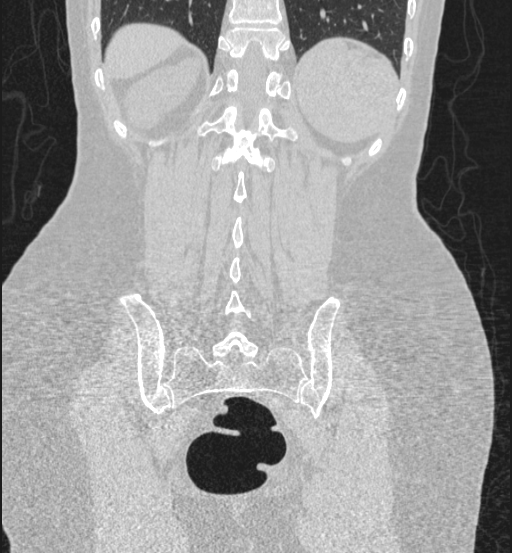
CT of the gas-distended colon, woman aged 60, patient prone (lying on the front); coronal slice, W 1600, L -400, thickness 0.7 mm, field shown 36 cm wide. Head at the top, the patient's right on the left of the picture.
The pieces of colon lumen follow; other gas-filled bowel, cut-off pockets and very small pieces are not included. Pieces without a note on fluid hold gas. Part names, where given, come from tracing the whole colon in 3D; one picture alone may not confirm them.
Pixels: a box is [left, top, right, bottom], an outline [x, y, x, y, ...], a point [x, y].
Colon lumen: one piece.
1. Rectum near the sigmoid colon, near the midline: [187, 397, 285, 493]; 4.1 cm wide.